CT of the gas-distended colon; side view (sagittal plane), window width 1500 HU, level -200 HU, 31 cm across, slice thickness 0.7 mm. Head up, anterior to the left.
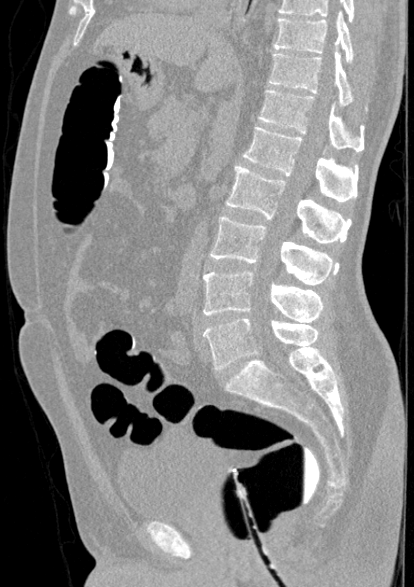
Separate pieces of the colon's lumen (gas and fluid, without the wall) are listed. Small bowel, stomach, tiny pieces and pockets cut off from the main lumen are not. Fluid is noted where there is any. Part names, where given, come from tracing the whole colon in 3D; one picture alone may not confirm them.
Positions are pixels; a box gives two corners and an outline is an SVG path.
Patient supine (lying on the back): fluid settles along the back wall.
The plane lies in the midline. Colon lumen: 7 pieces.
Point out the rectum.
Rectum near the sigmoid colon, outline M210 405L220 411L231 410L267 421L292 437L257 449L221 446L211 436L198 435L193 426L198 411Z, 2.7 cm wide; outline M230 478L233 480V494L235 495L239 503L242 519L247 532L244 538H239L235 534L226 516L224 489L227 481Z, 1.1 cm wide; outline M293 444L307 447L312 453L319 469L316 487L307 503L278 512L261 531L247 487L238 479L239 472L255 466L269 453Z, 4.3 cm wide, 20% of it is fluid, tagged (950 HU), up to 15 mm deep, fluid at x1=300 y1=447 x2=319 y2=503.
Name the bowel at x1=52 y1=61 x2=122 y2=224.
Transverse colon, 4.1 cm wide, fluid fills about 5%, tagged (1210 HU), fluid at x1=102 y1=96 x2=122 y2=184.
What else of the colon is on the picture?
Sigmoid colon, outline M102 383L119 390L126 403L134 406L139 413L159 421L161 430L150 443L141 444L131 440L132 422L127 425L122 435L114 436L110 429L117 417L111 416L103 422L96 418L92 409L91 395L93 390Z, 2.3 cm wide.
Sigmoid colon, outline M115 330L127 333L133 340L132 347L125 351L128 357L134 355L136 357L141 352L150 355L162 375L158 387L153 390L148 389L151 378L149 372L132 385L125 384L102 370L97 360L96 346L107 333Z, 2.2 cm wide.
Sigmoid colon near the rectum, x1=153 y1=385 x2=193 y2=422, 2.4 cm wide.